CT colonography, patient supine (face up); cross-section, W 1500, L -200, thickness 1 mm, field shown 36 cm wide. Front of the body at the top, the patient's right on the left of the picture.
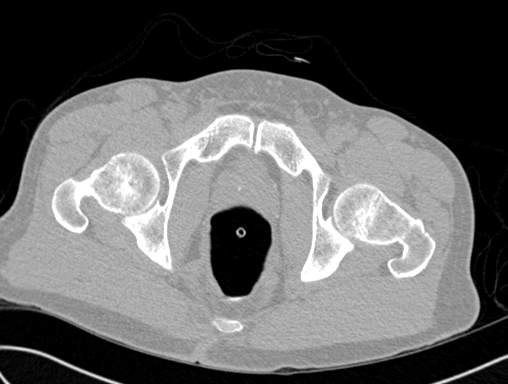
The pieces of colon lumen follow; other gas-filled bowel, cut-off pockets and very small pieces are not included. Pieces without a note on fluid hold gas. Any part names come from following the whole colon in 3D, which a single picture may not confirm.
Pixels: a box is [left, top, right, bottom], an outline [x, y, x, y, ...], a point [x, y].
Level: about 16 cm below the iliac crests. One piece of colon lumen.
1. Rectum, near the midline: [211, 208, 270, 301]; 4.1 cm wide; under 5% fluid, tagged (280 HU), up to 5 mm deep, fluid at [227, 295, 244, 301].